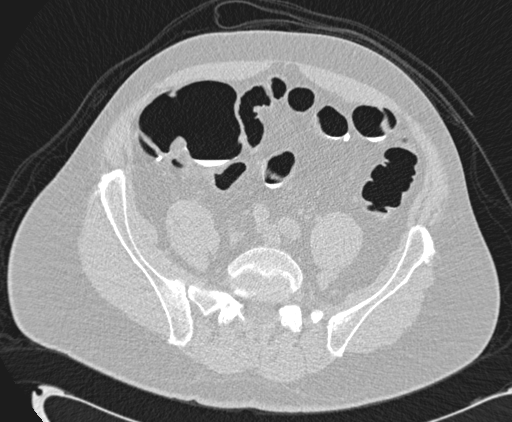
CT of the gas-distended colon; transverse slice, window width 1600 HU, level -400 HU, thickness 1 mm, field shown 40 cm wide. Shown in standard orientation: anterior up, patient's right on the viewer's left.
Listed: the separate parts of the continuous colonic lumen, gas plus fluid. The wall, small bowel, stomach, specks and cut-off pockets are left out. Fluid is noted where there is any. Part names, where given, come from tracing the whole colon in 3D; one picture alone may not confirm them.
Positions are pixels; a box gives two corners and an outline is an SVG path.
The fluid lies against the back wall of the bowel, so the patient is supine.
Level: about 4 cm below the iliac crests. Colon lumen: 7 pieces.
1. Ascending colon near the cecum, on the patient's right: x1=139 y1=81 x2=240 y2=165; 4.7 cm wide; a little fluid, tagged (860 HU), up to 5 mm deep, fluid at x1=194 y1=159 x2=227 y2=165.
2. Ascending colon, on the patient's right: x1=140 y1=140 x2=156 y2=156; 0.4 cm wide.
3. Sigmoid colon, near the midline: x1=268 y1=152 x2=293 y2=176; 1.4 cm wide.
4. Sigmoid colon, on the patient's left: x1=318 y1=106 x2=347 y2=135; 1.8 cm wide; gas, with bright residue at its wall.
5. Sigmoid colon, on the patient's left: x1=353 y1=106 x2=384 y2=141; 2.0 cm wide; about 10% fluid, tagged bright, near 790 HU, up to 7 mm deep, fluid at x1=367 y1=133 x2=384 y2=141.
6. Junction of the sigmoid and descending colon, on the patient's left: outline M391 148H400L415 156L414 173L410 176L412 179L408 187L400 192L398 205H384L382 207L386 211L370 209L373 202L363 196L364 186L369 181H374L371 174L378 165L386 167V163L390 162L385 153Z; 2.4 cm wide.
7. Sigmoid colon, on the patient's left: x1=384 y1=109 x2=395 y2=127; 0.5 cm wide.